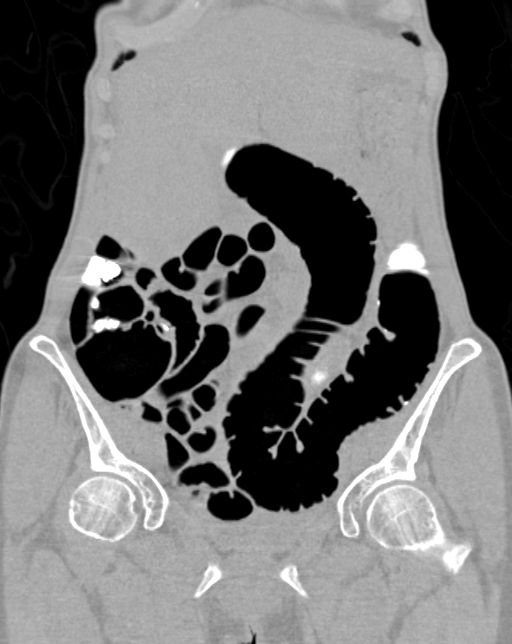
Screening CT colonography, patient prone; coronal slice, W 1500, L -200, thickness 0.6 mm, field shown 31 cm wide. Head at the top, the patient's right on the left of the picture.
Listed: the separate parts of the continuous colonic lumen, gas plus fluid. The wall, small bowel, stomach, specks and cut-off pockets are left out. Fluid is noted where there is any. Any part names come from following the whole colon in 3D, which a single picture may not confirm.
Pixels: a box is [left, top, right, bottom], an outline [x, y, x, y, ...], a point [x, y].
Colon lumen: 6 pieces.
| Part | Side | Place | Width | Content |
| --- | --- | --- | --- | --- |
| cecum | on the patient's right | outline [120, 286, 130, 286, 141, 299, 142, 308, 136, 317, 120, 318, 117, 329, 128, 331, 134, 323, 142, 321, 143, 330, 150, 325, 160, 340, 169, 343, 170, 355, 162, 374, 144, 392, 110, 400, 92, 384, 77, 359, 77, 350, 99, 334, 92, 299, 99, 303, 100, 294] | 4.0 cm | 5% of it is fluid, contrast-tagged, about 1000 HU, fluid at [91, 299, 100, 310] and [96, 316, 119, 332] |
| cecum | on the patient's right | outline [93, 256, 97, 256, 98, 258, 106, 259, 107, 261, 111, 261, 112, 263, 117, 264, 119, 272, 116, 275, 119, 276, 121, 274, 120, 277, 110, 278, 109, 280, 111, 282, 107, 285, 105, 285, 105, 283, 109, 283, 109, 280, 101, 280, 97, 290, 90, 287, 87, 283, 82, 282, 81, 280, 86, 269, 89, 267, 90, 259] | 1.3 cm | filled with fluid, tagged bright, near 2030 HU |
| transverse colon | on the patient's left | outline [400, 273, 427, 279, 436, 306, 436, 352, 422, 379, 409, 399, 397, 395, 399, 409, 387, 405, 389, 416, 376, 416, 342, 438, 332, 473, 336, 486, 328, 496, 321, 492, 320, 501, 306, 508, 299, 502, 293, 511, 258, 504, 238, 486, 242, 470, 233, 474, 228, 459, 236, 435, 227, 437, 223, 422, 231, 416, 233, 396, 287, 336, 325, 335, 322, 342, 306, 341, 317, 346, 310, 359, 290, 356, 301, 365, 299, 374, 288, 375, 302, 390, 301, 402, 293, 401, 300, 408, 297, 416, 287, 427, 261, 428, 280, 432, 266, 448, 272, 460, 288, 432, 295, 451, 303, 452, 296, 428, 303, 418, 313, 424, 308, 411, 317, 398, 329, 402, 322, 393, 338, 376, 353, 382, 348, 361, 355, 350, 365, 355, 369, 331, 377, 328, 385, 340, 395, 339, 379, 320, 379, 296, 384, 276] | 3.3 cm | gas, with bright residue at its wall |
| transverse colon | on the patient's left | outline [260, 144, 276, 147, 329, 172, 333, 181, 339, 179, 351, 187, 355, 192, 351, 200, 360, 199, 369, 212, 364, 216, 370, 217, 375, 226, 375, 238, 368, 241, 374, 246, 373, 265, 361, 312, 350, 324, 306, 315, 312, 276, 300, 246, 250, 205, 247, 196, 238, 195, 228, 185, 226, 172, 233, 157, 244, 147] | 4.4 cm | gas, with bright residue at its wall |
| transverse colon | on the patient's left | [296, 321, 335, 330] | 0.6 cm | gas |
| transverse colon | on the patient's left | [388, 243, 425, 272] | 1.5 cm | fluid-filled, almost no gas, tagged bright, near 1000 HU |